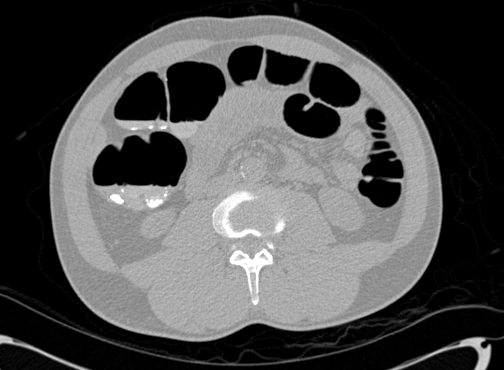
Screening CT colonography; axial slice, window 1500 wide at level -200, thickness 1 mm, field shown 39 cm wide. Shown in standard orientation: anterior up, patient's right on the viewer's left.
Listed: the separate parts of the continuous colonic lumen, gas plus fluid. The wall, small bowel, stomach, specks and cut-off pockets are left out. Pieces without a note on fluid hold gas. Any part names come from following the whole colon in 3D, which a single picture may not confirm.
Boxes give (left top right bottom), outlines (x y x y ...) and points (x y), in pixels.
Patient supine (lying on the back): fluid settles along the back wall.
Level: about 3 cm above the iliac crests. 6 separate pieces of colon lumen.
Ascending colon, on the patient's right, at (93 132 186 210): 5.2 cm wide, fluid fills about 30%, about 140 HU, up to 22 mm deep, fluid at (95 183 177 210). Transverse colon, on the patient's right, at (115 72 166 127): 3.2 cm wide, about 10% fluid, near 160 HU, up to 6 mm deep, fluid at (120 120 155 127). Transverse colon, on the patient's right, at (167 62 224 135): 3.9 cm wide, about 5% fluid, about 160 HU, up to 12 mm deep, fluid at (173 121 196 135). Descending colon, on the patient's left, at (359 151 402 206): 2.0 cm wide. Descending colon, on the patient's left, at (366 109 384 129): 1.1 cm wide. Descending colon, on the patient's left, at (374 142 388 148): 0.6 cm wide.